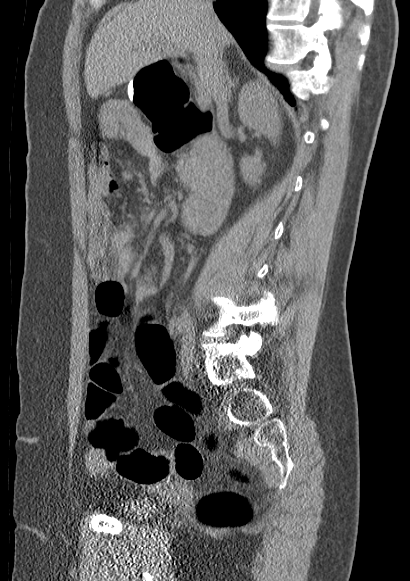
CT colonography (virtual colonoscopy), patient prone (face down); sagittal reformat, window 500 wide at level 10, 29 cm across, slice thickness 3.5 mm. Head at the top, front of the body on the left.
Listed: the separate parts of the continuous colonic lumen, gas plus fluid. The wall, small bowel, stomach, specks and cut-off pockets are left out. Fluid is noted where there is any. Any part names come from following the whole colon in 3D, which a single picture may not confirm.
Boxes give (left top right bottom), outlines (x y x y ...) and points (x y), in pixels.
The plane lies 2 cm right of the midline. Colon lumen: 4 pieces.
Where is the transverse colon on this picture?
Outline (160 61 169 66 188 93 187 99 181 102 181 108 185 111 192 105 203 117 210 117 209 130 198 131 167 151 155 141 161 132 153 130 153 121 141 106 130 99 128 93 130 82 142 70 147 73), 3.1 cm wide, under 5% fluid, tagged (1650 HU), up to 4 mm deep, fluid at (128 82 133 99).
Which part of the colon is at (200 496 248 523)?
Rectum, 1.8 cm wide.
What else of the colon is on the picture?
Sigmoid colon, (137 325 173 382), 2.3 cm wide.
Sigmoid colon, outline (171 385 172 388 179 388 180 391 181 390 184 393 193 396 196 400 196 405 190 407 189 404 188 406 183 401 180 401 178 399 176 400 175 398 171 397 167 392), 0.7 cm wide.